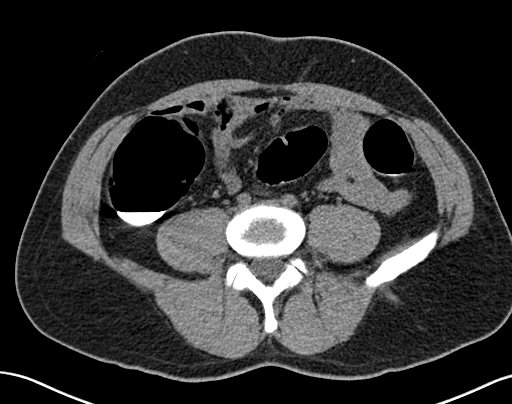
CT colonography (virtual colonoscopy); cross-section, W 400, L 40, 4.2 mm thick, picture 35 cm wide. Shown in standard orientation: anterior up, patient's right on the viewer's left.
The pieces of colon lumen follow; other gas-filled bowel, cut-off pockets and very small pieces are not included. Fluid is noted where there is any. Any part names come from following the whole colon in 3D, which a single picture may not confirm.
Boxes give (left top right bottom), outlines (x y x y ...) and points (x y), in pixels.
Patient supine (face up): fluid settles along the posterior wall.
Height: at the iliac crests. Colon lumen: 3 pieces.
| Part | Side | Place | Width | Content |
| --- | --- | --- | --- | --- |
| ascending colon near the cecum | on the patient's right | (112 118 203 224) | 4.3 cm | about 10% fluid, tagged bright, near 1080 HU, up to 11 mm deep, fluid at (118 209 163 224) |
| sigmoid colon | near the midline | outline (309 128 319 130 325 139 323 150 309 168 285 180 277 177 275 181 270 181 271 177 267 180 262 177 259 169 263 156 273 143 279 139 281 144 288 148 291 143 287 137 289 134) | 2.2 cm | gas |
| junction of the sigmoid and descending colon | on the patient's left | (364 121 411 172) | 2.9 cm | gas |
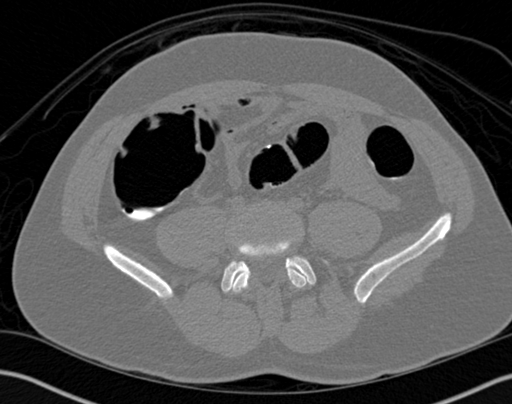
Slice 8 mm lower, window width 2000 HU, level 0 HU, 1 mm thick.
The open lumen of the colon shows in 5 places.
| Part | Side | Place | Width | Content |
| --- | --- | --- | --- | --- |
| ascending colon near the cecum | on the patient's right | (114 111 204 220) | 4.7 cm | about 5% fluid, tagged bright, near 960 HU, up to 11 mm deep, fluid at (127 205 164 220) |
| cecum near the ascending colon | on the patient's right | (200 119 213 150) | 0.9 cm | gas |
| sigmoid colon | near the midline | (250 145 295 188) | 2.3 cm | gas |
| sigmoid colon | on the patient's left | outline (308 123 317 123 321 125 325 129 328 138 323 152 309 165 303 166 287 142 288 141 291 145 293 144 290 138 295 143 298 140 297 135 299 129) | 2.0 cm | gas |
| junction of the sigmoid and descending colon | on the patient's left | (367 126 413 176) | 2.6 cm | gas |
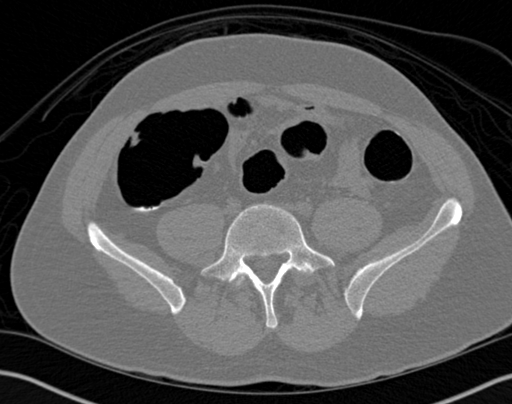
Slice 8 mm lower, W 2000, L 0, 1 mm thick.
The open lumen of the colon shows in 4 places.
| Part | Side | Place | Width | Content |
| --- | --- | --- | --- | --- |
| cecum near the ascending colon | on the patient's right | (118 109 227 205) | 4.4 cm | gas, with bright residue at its wall |
| sigmoid colon | near the midline | (243 150 284 192) | 2.4 cm | gas |
| sigmoid colon | on the patient's left | (282 121 325 156) | 1.8 cm | gas |
| junction of the sigmoid and descending colon | on the patient's left | (365 131 411 180) | 3.0 cm | gas |